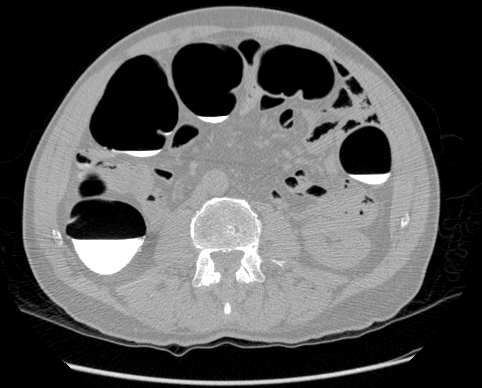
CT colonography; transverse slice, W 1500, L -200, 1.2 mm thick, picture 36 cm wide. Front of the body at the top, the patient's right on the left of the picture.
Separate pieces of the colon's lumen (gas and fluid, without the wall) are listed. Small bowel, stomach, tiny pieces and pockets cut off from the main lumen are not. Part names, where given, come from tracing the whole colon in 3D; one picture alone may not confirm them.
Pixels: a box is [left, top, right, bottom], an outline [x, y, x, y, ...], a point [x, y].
The fluid lies against the back wall of the bowel, so the patient is supine (lying on the back).
Level: about 4 cm above the top of the iliac crests. Colon lumen: 6 pieces.
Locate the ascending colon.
On the patient's right, [66, 200, 145, 274], 4.9 cm wide, fluid fills about 45%, contrast-tagged, about 1150 HU, up to 30 mm deep, fluid at [72, 235, 142, 274]; on the patient's right, [80, 177, 104, 195], 1.2 cm wide, filled with gas.
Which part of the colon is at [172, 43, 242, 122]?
Transverse colon, 4.4 cm wide, fluid fills about 5%, tagged (1410 HU), up to 6 mm deep, fluid at [198, 115, 227, 122].
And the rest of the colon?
Transverse colon near the hepatic flexure, on the patient's right, [90, 55, 177, 156], 5.0 cm wide, a little fluid, contrast-tagged, about 1140 HU, up to 6 mm deep, fluid at [123, 149, 159, 156].
Sigmoid colon, on the patient's left, [258, 45, 333, 98], 3.4 cm wide, gas-filled, no fluid.
Descending colon, on the patient's left, [340, 127, 390, 184], 3.7 cm wide, fluid fills about 15%, contrast-tagged, about 1110 HU, up to 10 mm deep, fluid at [349, 171, 388, 184].